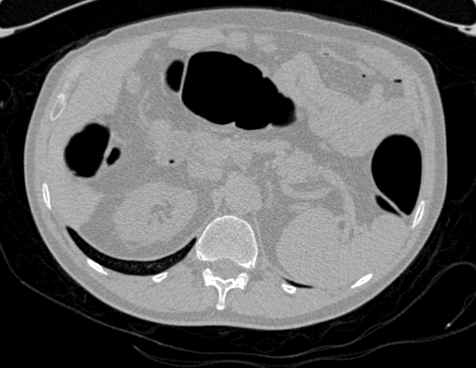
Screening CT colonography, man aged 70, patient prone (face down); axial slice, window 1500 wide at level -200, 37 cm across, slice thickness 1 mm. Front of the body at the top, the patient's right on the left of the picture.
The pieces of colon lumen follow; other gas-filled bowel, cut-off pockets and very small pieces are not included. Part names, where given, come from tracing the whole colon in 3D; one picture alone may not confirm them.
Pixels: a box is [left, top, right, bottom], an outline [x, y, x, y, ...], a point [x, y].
Level: about 13 cm above the top of the iliac crests. The open lumen of the colon shows in 6 places.
Loop of colon, on the patient's right, at [66, 124, 108, 176]: 2.8 cm wide, gas-filled, no fluid. Loop of colon, on the patient's right, at [107, 148, 119, 163]: 0.6 cm wide, no fluid. Loop of colon, on the patient's right, at [167, 61, 182, 90]: 1.1 cm wide, no fluid. Loop of colon, across the midline, at [182, 52, 293, 129]: 5.3 cm wide, filled with gas. Loop of colon, on the patient's left, at [372, 135, 420, 214]: 3.9 cm wide, filled with gas. Loop of colon, on the patient's left, at [377, 197, 396, 213]: 0.5 cm wide, gas-filled, no fluid.